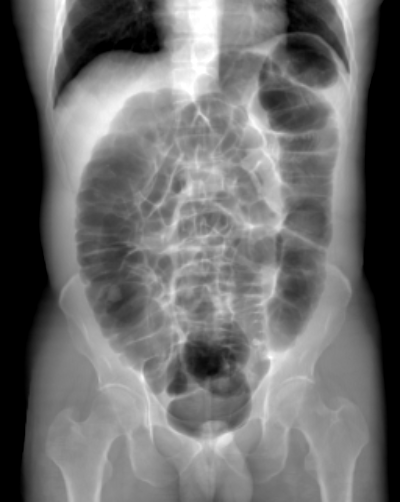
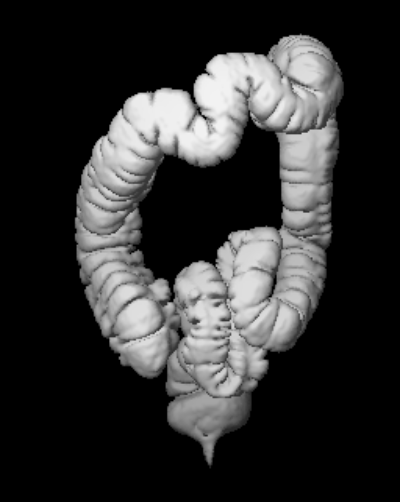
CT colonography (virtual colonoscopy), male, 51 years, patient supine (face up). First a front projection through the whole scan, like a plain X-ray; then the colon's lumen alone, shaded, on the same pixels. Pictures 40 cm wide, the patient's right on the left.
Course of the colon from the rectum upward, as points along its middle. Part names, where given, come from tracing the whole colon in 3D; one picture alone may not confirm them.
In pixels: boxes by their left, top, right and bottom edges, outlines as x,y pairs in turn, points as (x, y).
Rectum: (210, 460), (220, 422), (234, 396), (220, 385).
Rectosigmoid region: (220, 385), (193, 366), (210, 360).
Sigmoid colon: (210, 360), (229, 344), (198, 324), (188, 289), (203, 289), (211, 321), (201, 356), (215, 382), (245, 372), (241, 334), (237, 297), (239, 257), (261, 253), (249, 282), (256, 319), (284, 327).
Sigmoid-descending junction: (284, 327), (299, 298), (303, 265), (298, 252).
Descending colon: (298, 252), (314, 226), (309, 199), (310, 162), (307, 127), (282, 98), (286, 68).
Left colic (splenic) flexure: (286, 68), (306, 62), (318, 79), (315, 98).
Transverse colon: (315, 98), (282, 111), (260, 84), (227, 83), (225, 118), (204, 143), (195, 139).
Hepatic flexure: (195, 139), (163, 118), (143, 134).
Ascending colon: (143, 134), (126, 165), (115, 188), (104, 218), (107, 257), (113, 274).
Cecum-ascending junction: (113, 274), (129, 304).
Cecum: (129, 304), (148, 330), (149, 340).
Centerline length 177 cm. It holds 3,260 mL of gas and 130 mL of fluid. Widest in the cecum, 4.6 cm. Above the top of the iliac crests, the splenic flexure rises 19 cm and the hepatic flexure 13 cm.